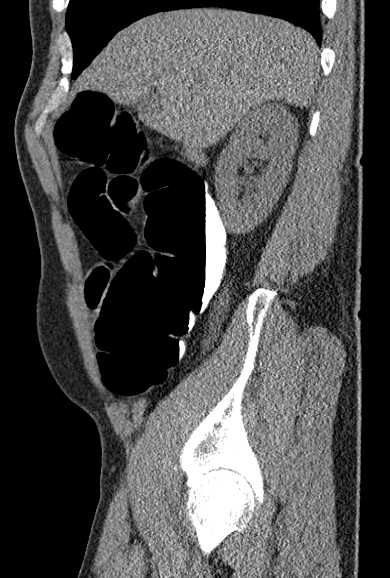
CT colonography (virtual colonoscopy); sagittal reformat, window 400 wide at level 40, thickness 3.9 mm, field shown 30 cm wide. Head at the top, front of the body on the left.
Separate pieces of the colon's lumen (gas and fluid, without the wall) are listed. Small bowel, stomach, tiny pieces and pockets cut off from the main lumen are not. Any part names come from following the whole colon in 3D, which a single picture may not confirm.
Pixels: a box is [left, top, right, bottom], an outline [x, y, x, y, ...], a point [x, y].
Patient supine: fluid settles along the back wall.
The plane lies 8 cm right of the midline. 2 separate pieces of colon lumen.
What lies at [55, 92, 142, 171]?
Transverse colon running into the right colic (hepatic) flexure, 3.6 cm wide, gas-filled, no fluid.
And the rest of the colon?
Stretch from the ascending colon to the cecum, outline [164, 161, 186, 169, 206, 184, 225, 233, 225, 261, 219, 283, 202, 310, 187, 307, 194, 318, 191, 328, 165, 335, 183, 343, 181, 357, 163, 369, 160, 380, 139, 392, 118, 393, 105, 383, 98, 358, 116, 356, 97, 344, 95, 327, 99, 319, 113, 321, 102, 315, 104, 303, 114, 280, 133, 256, 139, 252, 147, 254, 150, 274, 156, 280, 163, 278, 157, 255, 179, 257, 172, 251, 153, 247, 145, 233, 150, 216, 145, 207, 146, 197, 167, 190, 176, 182, 145, 188, 144, 173], 5.3 cm wide, about 10% fluid, contrast-tagged, about 730 HU, up to 22 mm deep, fluid at [198, 183, 225, 311], [187, 313, 194, 329] and [177, 341, 183, 358].